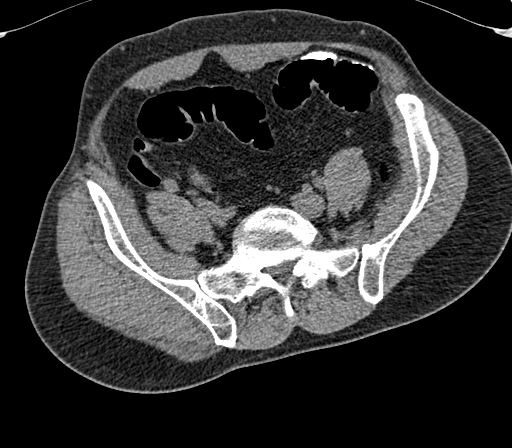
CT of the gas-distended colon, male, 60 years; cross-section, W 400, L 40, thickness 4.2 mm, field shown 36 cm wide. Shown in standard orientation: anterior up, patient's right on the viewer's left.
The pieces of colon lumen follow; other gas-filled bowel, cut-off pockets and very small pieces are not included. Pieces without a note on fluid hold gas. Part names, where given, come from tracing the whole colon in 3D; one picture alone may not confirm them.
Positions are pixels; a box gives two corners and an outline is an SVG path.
The fluid lies against the anterior wall of the bowel, so the patient is prone (lying on the front).
The slice lies about 6 cm below the top of the iliac crests. 2 separate pieces of colon lumen.
1. Colonic loop, on the patient's right: outline M200 88L210 93L221 88L251 95L263 109V115L256 122L266 127L267 145H257L254 136L246 140L238 136L226 120L218 116L213 98L209 101L210 118L207 119L198 106V120L180 103L170 100L183 117L182 123L191 127L184 137L172 138L161 132L150 135L142 131L139 117L149 100H164L167 95L185 94Z; 2.5 cm wide.
2. Colonic loop, on the patient's left: outline M311 53L332 54L330 68L333 71L338 69L341 62L349 70L351 66L358 65L371 71L374 84L369 88L366 105L356 106L352 110L345 103L340 105L330 96L332 87L330 85L326 90L314 76L308 79L306 96L294 106L289 107L286 98L282 105L276 98L275 88L291 92L288 85L279 80L281 72Z; 2.5 cm wide; fluid fills about 5%, tagged (1020 HU), up to 7 mm deep, fluid at x1=302 y1=53 x2=333 y2=62.